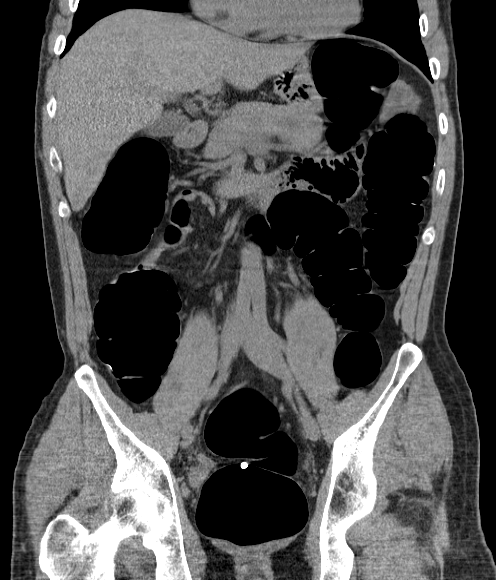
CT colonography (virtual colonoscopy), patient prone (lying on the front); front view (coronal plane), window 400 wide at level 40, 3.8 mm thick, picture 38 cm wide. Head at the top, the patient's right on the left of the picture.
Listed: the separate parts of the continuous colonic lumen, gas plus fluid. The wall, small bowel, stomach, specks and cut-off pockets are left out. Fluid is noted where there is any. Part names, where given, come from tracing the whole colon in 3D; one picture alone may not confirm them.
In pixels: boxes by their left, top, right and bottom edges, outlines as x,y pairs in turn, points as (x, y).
Colon lumen: 11 pieces.
Transverse colon running into the hepatic flexure, on the patient's right, at (l=83, t=139, r=167, b=253): 4.7 cm wide. Ascending colon, on the patient's right, at (l=95, t=271, r=179, b=374): 4.7 cm wide. Ascending colon, on the patient's right, at (l=120, t=378, r=158, b=398): 1.4 cm wide. Rectum, across the midline, at (l=197, t=464, r=306, b=543): 5.0 cm wide, gas, with bright residue at its wall. Rectosigmoid region, across the midline, at outline (242,392,249,392,273,408,277,426,260,433,256,439,261,442,276,434,286,437,294,449,291,472,277,471,256,462,268,460,272,455,223,455,209,447,205,431,210,416,225,399): 3.9 cm wide. Sigmoid colon, near the midline, at outline (257,218,261,218,268,228,270,238,273,244,273,247,271,249,268,249,261,243,259,239,266,234,263,226,258,223,252,225,253,220): 0.8 cm wide. Sigmoid colon, on the patient's left, at outline (290,191,312,193,336,206,346,218,346,224,336,233,341,235,351,229,357,234,360,264,347,270,361,269,369,279,369,289,357,291,356,297,371,295,382,302,381,317,372,327,346,327,338,321,340,314,330,312,337,303,322,303,311,281,323,273,312,275,303,266,303,260,316,248,299,255,294,249,301,236,298,232,290,246,278,245,267,215,278,196): 3.3 cm wide. Left colic (splenic) flexure running into the transverse colon, on the patient's left, at outline (341,40,378,50,397,65,396,76,386,84,353,83,378,97,371,117,360,127,333,121,326,109,330,100,357,103,359,99,323,95,315,83,313,57,316,50,325,43): 3.7 cm wide. Transverse colon near the left colic (splenic) flexure, on the patient's left, at (l=329, t=128, r=356, b=148): 1.5 cm wide. Junction of the sigmoid and descending colon, on the patient's left, at (l=335, t=333, r=380, b=385): 3.0 cm wide. Descending colon, on the patient's left, at (l=363, t=117, r=434, b=287): 3.8 cm wide.